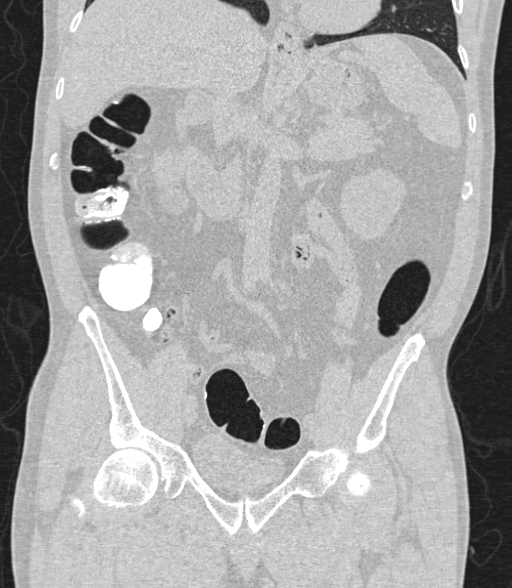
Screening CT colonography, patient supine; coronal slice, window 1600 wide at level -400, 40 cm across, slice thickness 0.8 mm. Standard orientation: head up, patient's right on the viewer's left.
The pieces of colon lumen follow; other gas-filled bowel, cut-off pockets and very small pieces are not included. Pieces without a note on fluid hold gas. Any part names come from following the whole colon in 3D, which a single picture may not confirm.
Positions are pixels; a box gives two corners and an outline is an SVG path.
Colon lumen: 7 pieces.
Ascending colon, on the patient's right, at x1=71 y1=132 x2=128 y2=248: 3.8 cm wide, 35% of it is fluid, contrast-tagged, about 400 HU, fluid at x1=75 y1=180 x2=128 y2=227. Ascending colon near the hepatic flexure, on the patient's right, at outline M131 94L142 99L149 109V116L142 132L124 130L134 137L133 143L126 147L101 137L90 129L91 121L99 117L112 127L124 130L114 120L103 114L112 104H119Z: 2.5 cm wide. Stretch from the ascending colon to the cecum, on the patient's right, at x1=100 y1=245 x2=152 y2=309: 3.6 cm wide, fluid-filled, almost no gas, contrast-tagged, about 1560 HU. Cecum, on the patient's right, at x1=143 y1=308 x2=161 y2=329: 1.3 cm wide, filled with fluid, tagged (2380 HU). Sigmoid colon, near the midline, at outline M226 369L233 371L243 382L248 393L245 402L251 400L259 410L258 416L262 424L255 441H246L229 433L226 430L228 422L218 425L210 415L206 386L213 374Z: 3.0 cm wide. Sigmoid colon, near the midline, at x1=265 y1=418 x2=299 y2=448: 1.9 cm wide. Junction of the sigmoid and descending colon, on the patient's left, at outline M413 261L420 262L426 268L429 277L427 289L412 315L403 323L397 324L398 328L393 334L385 335L379 328L380 299L398 268Z: 2.9 cm wide.